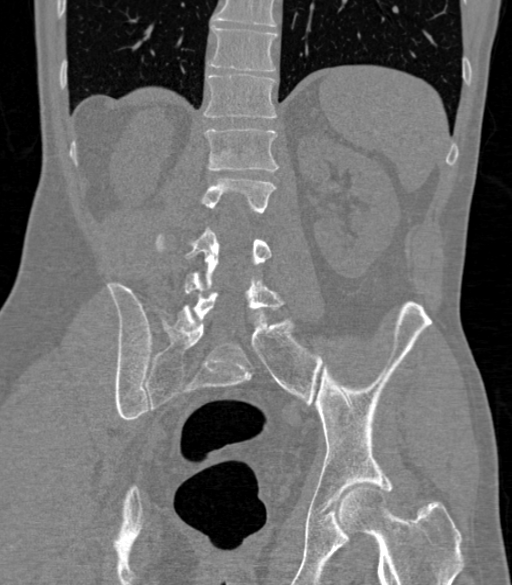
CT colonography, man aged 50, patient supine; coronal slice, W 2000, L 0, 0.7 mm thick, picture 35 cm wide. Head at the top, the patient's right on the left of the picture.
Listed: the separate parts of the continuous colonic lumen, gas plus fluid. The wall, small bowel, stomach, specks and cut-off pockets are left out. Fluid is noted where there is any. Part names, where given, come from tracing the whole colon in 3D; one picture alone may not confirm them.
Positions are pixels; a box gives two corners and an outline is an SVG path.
The open lumen of the colon shows in 2 places.
1. Rectum: x1=174 y1=461 x2=265 y2=548; 4.9 cm wide.
2. Rectum near the sigmoid colon: x1=181 y1=401 x2=264 y2=460; 3.0 cm wide.